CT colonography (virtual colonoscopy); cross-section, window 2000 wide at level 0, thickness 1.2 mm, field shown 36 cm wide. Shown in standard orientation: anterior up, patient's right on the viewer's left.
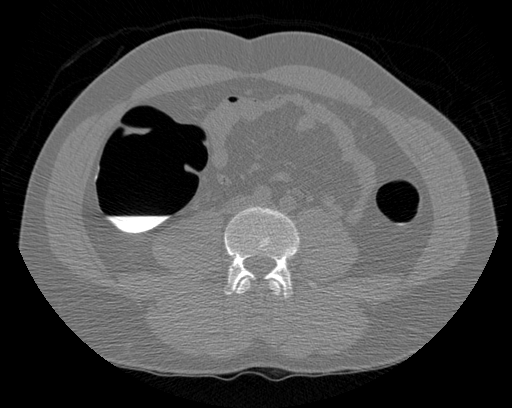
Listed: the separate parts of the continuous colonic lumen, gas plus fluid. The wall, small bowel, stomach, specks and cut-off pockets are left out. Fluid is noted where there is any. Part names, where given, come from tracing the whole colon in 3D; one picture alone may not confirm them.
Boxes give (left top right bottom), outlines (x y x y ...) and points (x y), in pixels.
Position: supine, as the fluid layers on the back side.
The slice lies about 1 cm above the top of the iliac crests. 2 separate pieces of colon lumen.
1. Cecum near the ascending colon, on the patient's right: (96 106 207 232); 6.1 cm wide; fluid fills about 10%, tagged (1250 HU), up to 14 mm deep, fluid at (108 213 168 232).
2. Descending colon, on the patient's left: (376 181 418 221); 2.6 cm wide.